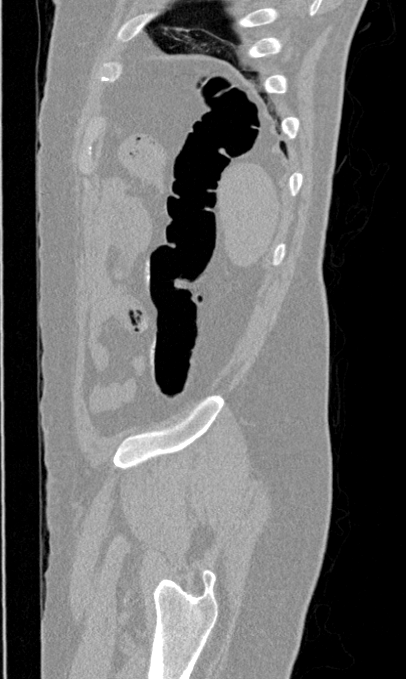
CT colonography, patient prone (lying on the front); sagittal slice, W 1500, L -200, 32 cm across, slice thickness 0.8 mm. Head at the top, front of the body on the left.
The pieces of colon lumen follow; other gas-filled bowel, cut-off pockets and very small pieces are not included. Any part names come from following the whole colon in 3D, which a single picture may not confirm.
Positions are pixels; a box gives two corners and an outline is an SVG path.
The plane lies 12 cm left of the midline. Colon lumen: one piece.
| Part | Place | Width | Content |
| --- | --- | --- | --- |
| descending colon near the splenic flexure | outline M217 77L229 86L212 96L218 97L233 88L242 91L255 105L258 126H249L257 133L249 149L237 156L229 155L223 146L217 148L229 161L215 188L205 190L215 194L214 205L202 209L214 215V247L193 280H172L176 290L190 293L195 305L196 335L182 388L168 394L162 391L155 372L158 309L150 290L151 255L161 246L176 247L166 234L173 220L168 212V198H180L173 191L174 165L189 133L194 131V124L212 110L203 87Z | 3.6 cm | gas-filled; some tagged residue lies along the wall |